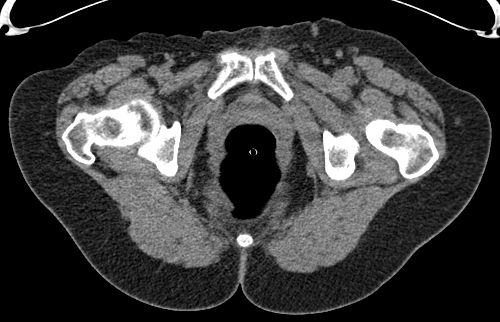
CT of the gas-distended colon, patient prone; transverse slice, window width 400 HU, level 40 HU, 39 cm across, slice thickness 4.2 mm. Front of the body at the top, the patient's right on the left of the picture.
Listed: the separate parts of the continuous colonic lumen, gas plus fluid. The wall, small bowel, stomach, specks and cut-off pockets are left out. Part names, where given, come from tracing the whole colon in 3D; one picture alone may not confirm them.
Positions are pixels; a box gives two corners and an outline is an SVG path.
Level: about 16 cm below the iliac crests. One piece of colon lumen.
1. Rectum, near the midline: x1=226 y1=127 x2=275 y2=200; 3.3 cm wide; filled with gas.